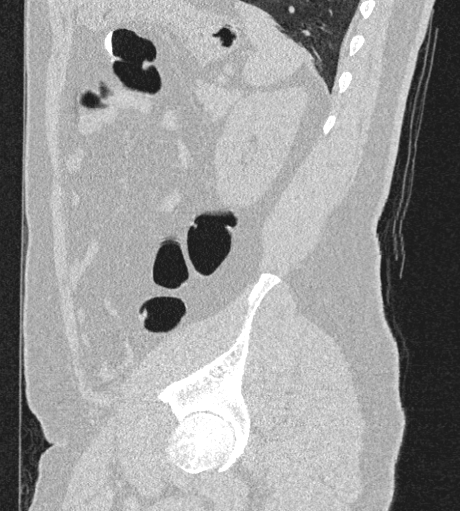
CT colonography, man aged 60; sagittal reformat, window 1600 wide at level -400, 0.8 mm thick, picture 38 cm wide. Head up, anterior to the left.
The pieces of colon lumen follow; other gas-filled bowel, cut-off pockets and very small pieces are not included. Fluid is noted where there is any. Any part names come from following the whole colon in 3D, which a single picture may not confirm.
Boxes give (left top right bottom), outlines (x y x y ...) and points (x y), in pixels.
Patient prone: fluid settles along the front wall.
The plane lies 8 cm left of the midline. 5 separate pieces of colon lumen.
1. Transverse colon: (82 93 98 107); 0.9 cm wide.
2. Transverse colon near the left colic (splenic) flexure: outline (120 29 131 31 154 46 155 56 151 60 145 58 140 68 146 71 153 67 157 71 160 85 155 92 129 87 115 72 113 67 115 62 124 61 120 55 115 55 112 60 105 42 111 31); 2.3 cm wide; fluid fills about 5%, contrast-tagged, about 1150 HU, fluid at (105 33 116 57).
3. Sigmoid colon: (141 297 184 331); 2.6 cm wide.
4. Junction of the sigmoid and descending colon: (153 241 187 288); 2.6 cm wide.
5. Descending colon: (188 213 235 274); 3.4 cm wide.